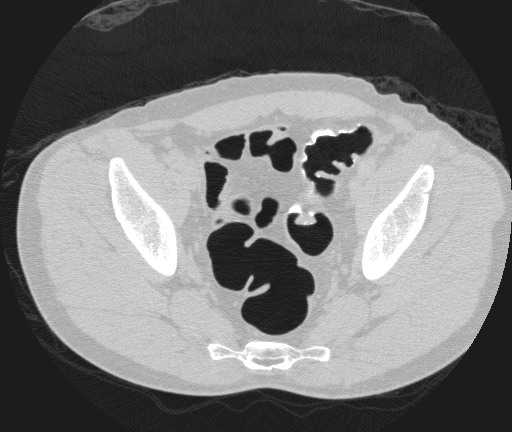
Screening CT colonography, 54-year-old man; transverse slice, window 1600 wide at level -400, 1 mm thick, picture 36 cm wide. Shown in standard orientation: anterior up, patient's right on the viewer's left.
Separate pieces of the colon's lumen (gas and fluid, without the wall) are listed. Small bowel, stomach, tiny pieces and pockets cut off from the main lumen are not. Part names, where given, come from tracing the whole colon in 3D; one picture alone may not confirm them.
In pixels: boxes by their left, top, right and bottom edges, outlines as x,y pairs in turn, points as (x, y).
Patient prone (face down): fluid settles along the anterior wall.
The slice lies about 11 cm below the top of the iliac crests. The open lumen of the colon shows in 4 places.
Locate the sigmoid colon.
Near the midline, (l=234, t=200, r=248, b=213), 0.7 cm wide, no fluid; on the patient's left, outline (320,213,328,220,332,235,323,250,317,254,310,254,305,252,291,236,288,228,288,218,291,214,296,215,293,217,293,223,305,227,315,224,317,222,315,215), 2.0 cm wide, gas-filled; some tagged residue lies along the wall; on the patient's left, outline (360,127,365,128,370,134,370,142,360,153,353,151,349,155,352,163,347,165,344,161,333,159,330,163,339,171,337,173,323,169,313,173,316,178,332,181,328,193,321,193,316,186,317,183,307,175,304,167,304,163,308,160,306,149,311,135,326,129,333,132,342,129,353,130,354,133), 2.2 cm wide, fluid fills about 15%, contrast-tagged, about 960 HU, fluid at (l=307, t=129, r=353, b=146).
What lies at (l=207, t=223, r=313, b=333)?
Rectum near the sigmoid colon, 3.2 cm wide, gas-filled, no fluid.